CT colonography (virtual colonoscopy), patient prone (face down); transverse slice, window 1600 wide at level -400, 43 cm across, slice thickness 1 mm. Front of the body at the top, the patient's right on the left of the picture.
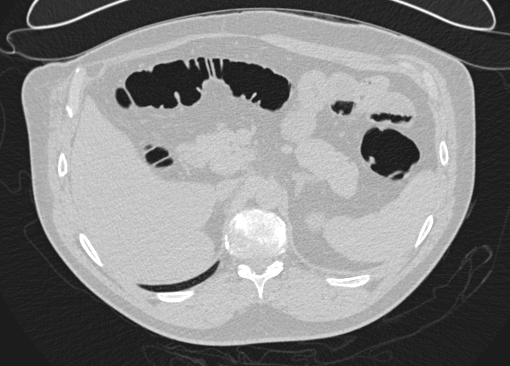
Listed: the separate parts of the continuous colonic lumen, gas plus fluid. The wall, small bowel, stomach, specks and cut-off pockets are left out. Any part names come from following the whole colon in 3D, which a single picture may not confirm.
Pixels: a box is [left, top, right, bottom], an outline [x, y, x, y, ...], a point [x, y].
Height: about 14 cm above the iliac crests. The open lumen of the colon shows in 5 places.
1. Transverse colon near the right colic (hepatic) flexure, on the patient's right: [116, 89, 130, 106]; 0.9 cm wide; gas-filled, no fluid.
2. Transverse colon, on the patient's right: [126, 58, 208, 107]; 2.8 cm wide; gas only.
3. Right colic (hepatic) flexure, on the patient's right: outline [156, 148, 164, 150, 167, 152, 167, 154, 153, 162, 148, 161, 146, 155]; 0.9 cm wide; no fluid.
4. Transverse colon, near the midline: outline [213, 59, 218, 59, 221, 71, 223, 60, 226, 59, 229, 62, 253, 64, 269, 69, 287, 81, 289, 86, 287, 98, 279, 107, 270, 109, 262, 107, 260, 99, 252, 101, 257, 95, 256, 91, 249, 98, 244, 93, 234, 95, 230, 85, 222, 77, 217, 76]; 2.7 cm wide; filled with gas.
5. Descending colon, on the patient's left: [361, 128, 418, 175]; 3.2 cm wide; gas only.
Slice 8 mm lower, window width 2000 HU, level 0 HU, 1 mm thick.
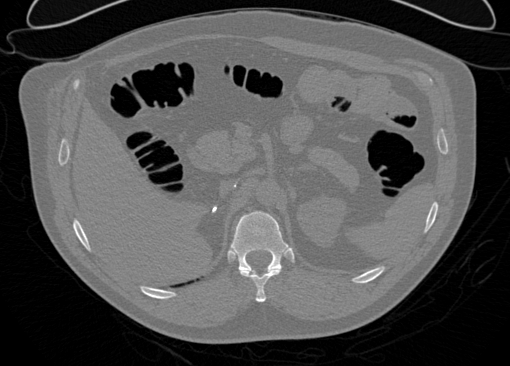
10 separate pieces of colon lumen.
1. Transverse colon near the right colic (hepatic) flexure, on the patient's right: outline [115, 84, 128, 90, 138, 103, 140, 107, 132, 115, 125, 116, 114, 109, 112, 106, 111, 99, 113, 100, 115, 98, 111, 94, 111, 91]; 1.9 cm wide; filled with gas.
2. Right colic (hepatic) flexure, on the patient's right: outline [142, 132, 148, 133, 151, 136, 133, 148, 128, 146, 127, 139, 136, 133]; 1.0 cm wide; filled with gas.
3. Transverse colon, on the patient's right: [132, 63, 193, 107]; 2.8 cm wide; no fluid.
4. Right colic (hepatic) flexure, on the patient's right: outline [158, 141, 164, 142, 161, 146, 162, 147, 170, 147, 173, 151, 172, 153, 176, 155, 177, 160, 166, 163, 160, 167, 148, 170, 147, 169, 152, 167, 154, 163, 150, 162, 145, 166, 142, 166, 139, 160, 147, 156, 154, 150, 150, 149, 139, 156, 137, 156, 135, 153, 144, 147]; 1.6 cm wide; no fluid.
5. Right colic (hepatic) flexure, on the patient's right: outline [179, 164, 181, 165, 180, 179, 157, 183, 154, 182, 149, 176, 153, 173, 164, 172]; 1.1 cm wide; gas only.
6. Right colic (hepatic) flexure, on the patient's right: [165, 184, 182, 190]; 0.5 cm wide; gas-filled, no fluid.
7. Transverse colon, near the midline: [234, 66, 245, 85]; 1.0 cm wide; gas-filled, no fluid.
8. Transverse colon, near the midline: [246, 69, 281, 96]; 1.8 cm wide; gas-filled, no fluid.
9. Descending colon, on the patient's left: outline [378, 131, 401, 136, 411, 144, 412, 152, 417, 153, 423, 159, 422, 167, 400, 187, 383, 184, 383, 181, 391, 180, 388, 176, 380, 174, 388, 167, 381, 164, 374, 169, 369, 161, 368, 145]; 2.8 cm wide; filled with gas.
10. Descending colon, on the patient's left: [383, 189, 397, 195]; 0.5 cm wide; filled with gas.
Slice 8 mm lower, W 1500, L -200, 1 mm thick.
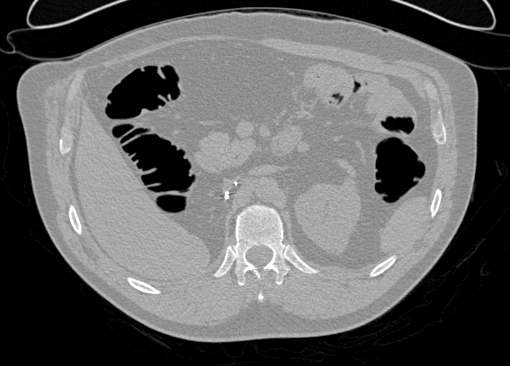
6 separate pieces of colon lumen.
1. Transverse colon near the right colic (hepatic) flexure, on the patient's right: outline [148, 66, 156, 67, 156, 73, 164, 80, 166, 76, 161, 68, 170, 66, 173, 69, 178, 79, 177, 96, 172, 98, 169, 92, 166, 97, 158, 93, 156, 97, 164, 103, 163, 105, 158, 104, 153, 109, 142, 107, 138, 114, 130, 117, 110, 117, 106, 113, 106, 108, 112, 103, 108, 96, 113, 89, 135, 70, 144, 72, 144, 68]; 3.1 cm wide; gas-filled, no fluid.
2. Right colic (hepatic) flexure, on the patient's right: [113, 125, 132, 136]; 0.9 cm wide; filled with gas.
3. Right colic (hepatic) flexure, on the patient's right: [121, 129, 146, 142]; 0.4 cm wide; gas only.
4. Right colic (hepatic) flexure, on the patient's right: outline [143, 135, 156, 135, 168, 141, 177, 151, 183, 151, 182, 158, 186, 159, 190, 166, 187, 175, 189, 177, 193, 175, 193, 180, 185, 190, 155, 191, 148, 188, 162, 183, 157, 181, 145, 184, 142, 176, 158, 169, 154, 166, 143, 170, 137, 165, 139, 159, 132, 159, 137, 153, 135, 151, 130, 154, 123, 148]; 2.6 cm wide; filled with gas.
5. Ascending colon near the right colic (hepatic) flexure, on the patient's right: [157, 195, 184, 211]; 1.4 cm wide; filled with gas.
6. Descending colon, on the patient's left: [375, 138, 424, 201]; 3.4 cm wide; filled with gas.